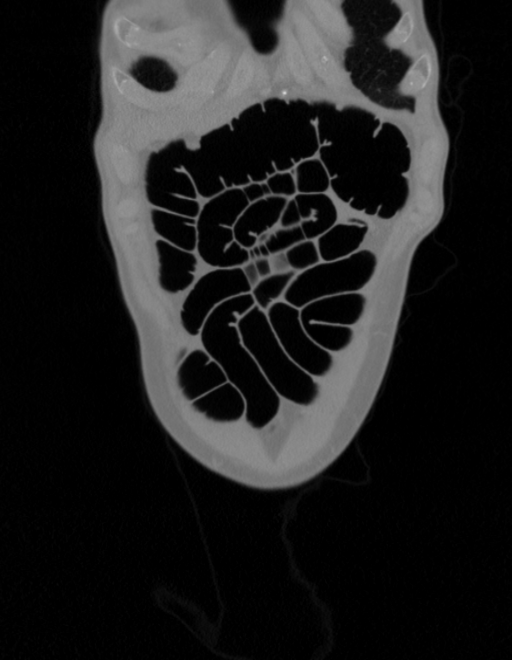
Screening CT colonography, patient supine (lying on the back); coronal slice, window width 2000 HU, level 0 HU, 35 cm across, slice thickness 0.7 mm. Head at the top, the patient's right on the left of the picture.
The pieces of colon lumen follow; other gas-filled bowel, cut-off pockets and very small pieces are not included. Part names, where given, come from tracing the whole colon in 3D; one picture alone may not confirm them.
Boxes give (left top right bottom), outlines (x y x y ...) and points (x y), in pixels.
The open lumen of the colon shows in 5 places.
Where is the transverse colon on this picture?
Across the midline, outline (272 99 363 111 378 122 373 138 383 124 393 125 409 157 400 173 403 203 382 217 381 204 368 213 351 205 352 196 339 196 331 182 338 174 330 175 320 151 332 142 320 141 317 115 308 121 317 148 309 156 291 157 287 168 278 169 272 159 273 171 264 178 247 173 247 182 230 185 220 175 222 189 204 196 180 164 172 169 185 174 194 197 169 193 196 202 196 213 150 200 153 154 178 142 197 151 202 137 225 125 233 131 233 119 257 104 265 112), 4.4 cm wide, gas only; on the patient's right, (154 211 194 249), 1.6 cm wide, filled with gas; on the patient's right, (157 241 194 290), 1.9 cm wide, no fluid.
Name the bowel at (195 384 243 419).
Cecum, 2.1 cm wide, no fluid.
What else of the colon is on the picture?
Cecum, on the patient's right, outline (197 351 203 353 207 358 204 364 214 363 222 372 225 380 197 396 190 397 185 390 185 386 182 384 181 367 186 359), 2.0 cm wide, gas only.